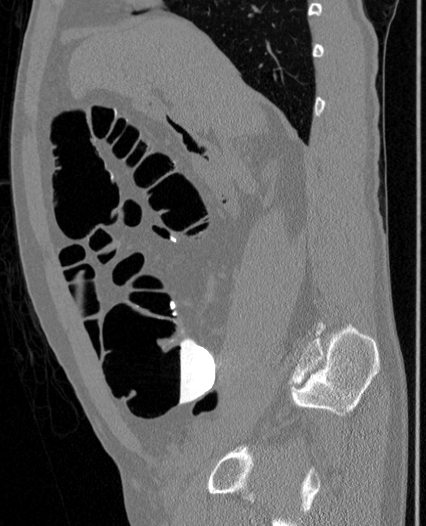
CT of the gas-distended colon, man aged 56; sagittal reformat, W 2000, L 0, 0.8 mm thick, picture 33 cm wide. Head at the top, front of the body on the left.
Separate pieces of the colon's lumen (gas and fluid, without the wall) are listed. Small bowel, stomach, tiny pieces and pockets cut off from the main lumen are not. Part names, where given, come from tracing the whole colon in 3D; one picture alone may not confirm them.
Pixels: a box is [left, top, right, bottom], an outline [x, y, x, y, ...], a point [x, y].
Patient supine: fluid settles along the back wall.
The plane lies 5 cm right of the midline. The open lumen of the colon shows in 12 places.
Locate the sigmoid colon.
Outline [212, 393, 215, 393, 216, 395, 216, 402, 214, 407, 208, 410, 201, 410, 197, 413, 194, 413, 193, 409, 196, 403], 1.1 cm wide, gas only.
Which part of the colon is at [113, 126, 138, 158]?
Right colic (hepatic) flexure running into the ascending colon, 1.2 cm wide, filled with gas.
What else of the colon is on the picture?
Transverse colon running into the right colic (hepatic) flexure, [51, 111, 118, 238], 4.4 cm wide, no fluid.
Right colic (hepatic) flexure, [92, 106, 113, 137], 1.6 cm wide, gas-filled, no fluid.
Cecum near the ascending colon, outline [119, 304, 140, 315, 174, 324, 169, 336, 155, 339, 162, 353, 182, 344, 195, 344, 211, 354, 215, 361, 212, 386, 195, 399, 175, 404, 158, 416, 137, 416, 127, 403, 137, 394, 136, 390, 132, 388, 127, 395, 115, 396, 103, 368, 105, 356, 112, 351, 104, 347, 103, 323, 107, 313], 4.2 cm wide, 20% of it is fluid, tagged (1760 HU), up to 30 mm deep, fluid at [177, 344, 215, 405].
Right colic (hepatic) flexure, [107, 119, 125, 142], 0.7 cm wide, filled with gas.
Ascending colon near the right colic (hepatic) flexure, [127, 141, 146, 166], 0.7 cm wide, filled with gas.
Ascending colon, outline [134, 292, 151, 292, 166, 294, 169, 298, 168, 309, 171, 311, 170, 314, 172, 316, 153, 312, 148, 308, 143, 307, 132, 301, 130, 299, 130, 295], 1.6 cm wide, gas-filled; some tagged residue lies along the wall.
Ascending colon, [133, 275, 161, 288], 1.1 cm wide, gas-filled, no fluid.
Ascending colon near the right colic (hepatic) flexure, outline [154, 154, 161, 154, 167, 157, 170, 163, 173, 164, 172, 168, 170, 168, 156, 179, 154, 178, 151, 181, 153, 182, 147, 184, 147, 186, 140, 186, 135, 181, 134, 173, 146, 158], 1.7 cm wide, gas only.
Ascending colon, outline [176, 173, 182, 175, 196, 190, 206, 213, 180, 230, 164, 222, 161, 216, 170, 209, 154, 209, 149, 203, 153, 192, 148, 192, 165, 178], 2.6 cm wide, no fluid.
Ascending colon, [187, 223, 207, 234], 0.4 cm wide, gas-filled, no fluid.